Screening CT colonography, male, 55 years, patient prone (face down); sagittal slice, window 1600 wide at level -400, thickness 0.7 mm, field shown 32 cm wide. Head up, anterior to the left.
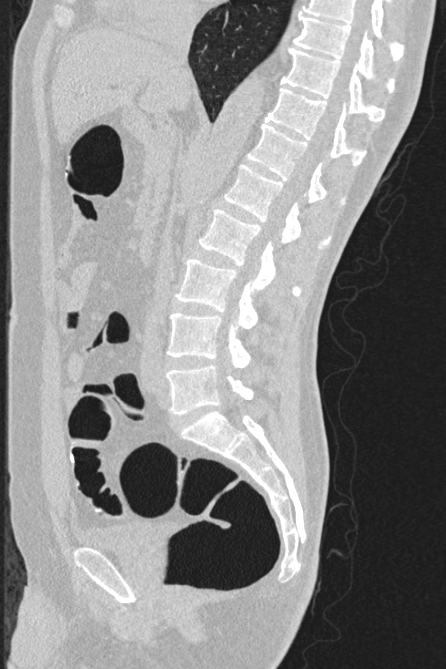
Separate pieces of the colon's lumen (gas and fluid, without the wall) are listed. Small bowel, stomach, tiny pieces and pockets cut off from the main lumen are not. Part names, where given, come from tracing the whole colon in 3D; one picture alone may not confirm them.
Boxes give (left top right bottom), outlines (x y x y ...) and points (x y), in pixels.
The plane lies in the midline. Colon lumen: 6 pieces.
| Part | Place | Width | Content |
| --- | --- | --- | --- |
| transverse colon | (68 125 122 195) | 3.7 cm | filled with gas |
| sigmoid colon | (69 397 109 439) | 2.6 cm | no fluid |
| sigmoid colon | outline (74 447 97 451 95 456 99 460 99 465 96 471 100 472 104 478 98 493 100 494 108 488 108 494 110 496 115 495 120 504 120 513 112 514 107 512 102 507 94 504 91 496 86 495 79 489 80 481 75 474 75 456 72 452) | 1.7 cm | gas-filled; some tagged residue lies along the wall |
| rectosigmoid region | (120 443 176 516) | 4.0 cm | gas only |
| rectum | (165 481 279 589) | 4.7 cm | no fluid |
| rectum near the sigmoid colon | outline (198 459 219 463 236 476 213 495 201 512 192 514 182 507 181 496 191 462) | 2.7 cm | filled with gas |